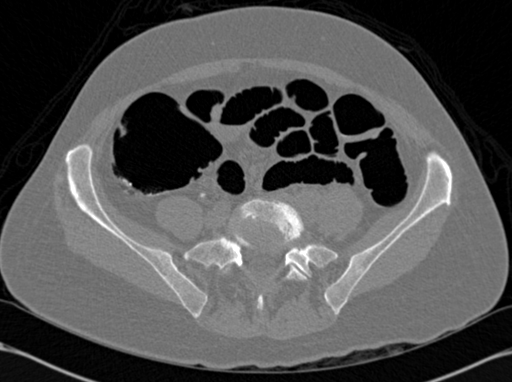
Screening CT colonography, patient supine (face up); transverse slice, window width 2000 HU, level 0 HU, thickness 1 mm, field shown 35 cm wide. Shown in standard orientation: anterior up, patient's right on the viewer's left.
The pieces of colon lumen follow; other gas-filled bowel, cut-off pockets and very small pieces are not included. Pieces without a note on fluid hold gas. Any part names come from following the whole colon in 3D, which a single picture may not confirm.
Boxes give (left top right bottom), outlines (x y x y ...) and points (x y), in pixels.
Height: about 4 cm below the iliac crests. Colon lumen: 3 pieces.
| Part | Side | Place | Width | Content |
| --- | --- | --- | --- | --- |
| cecum near the ascending colon | on the patient's right | (114 93 221 196) | 5.3 cm | almost all gas |
| junction of the sigmoid and descending colon | on the patient's left | (334 94 383 134) | 2.5 cm | gas |
| junction of the sigmoid and descending colon | on the patient's left | outline (386 128 392 132 390 137 395 140 394 148 406 183 403 197 390 205 377 202 372 195 373 189 365 185 360 162 368 153 364 150 353 158 345 151 346 143 374 140) | 2.7 cm | gas |